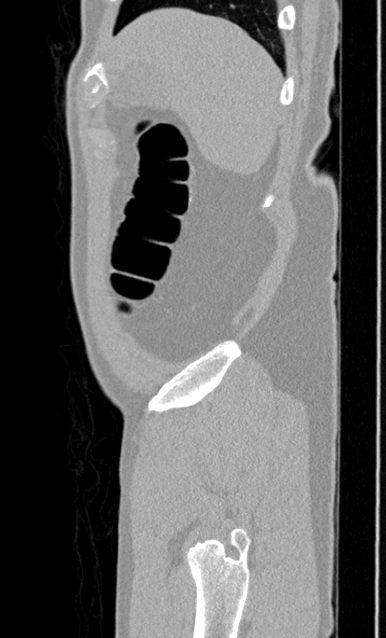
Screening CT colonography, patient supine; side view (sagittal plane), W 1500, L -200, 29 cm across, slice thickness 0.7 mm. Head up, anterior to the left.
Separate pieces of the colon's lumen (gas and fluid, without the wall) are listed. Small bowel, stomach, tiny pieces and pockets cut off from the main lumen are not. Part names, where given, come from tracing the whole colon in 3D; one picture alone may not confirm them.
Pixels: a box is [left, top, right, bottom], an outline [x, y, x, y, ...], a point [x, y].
The plane lies 12 cm right of the midline. The open lumen of the colon shows in 2 places.
| Part | Place | Width | Content |
| --- | --- | --- | --- |
| colon | [111, 274, 153, 299] | 1.5 cm | no fluid |
| colon | outline [158, 124, 178, 130, 185, 141, 186, 154, 167, 160, 190, 164, 192, 177, 170, 181, 191, 191, 190, 205, 182, 213, 170, 214, 179, 221, 174, 240, 144, 239, 170, 251, 164, 272, 154, 279, 114, 267, 112, 252, 140, 177, 139, 140] | 3.2 cm | a little fluid, up to 4 mm deep, fluid at [187, 164, 192, 178] and [188, 190, 191, 202] |